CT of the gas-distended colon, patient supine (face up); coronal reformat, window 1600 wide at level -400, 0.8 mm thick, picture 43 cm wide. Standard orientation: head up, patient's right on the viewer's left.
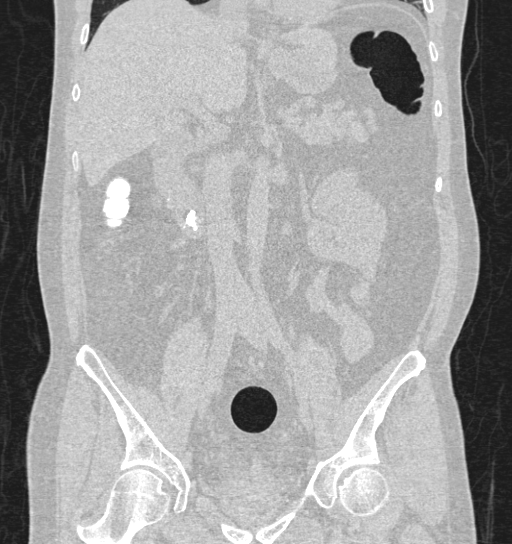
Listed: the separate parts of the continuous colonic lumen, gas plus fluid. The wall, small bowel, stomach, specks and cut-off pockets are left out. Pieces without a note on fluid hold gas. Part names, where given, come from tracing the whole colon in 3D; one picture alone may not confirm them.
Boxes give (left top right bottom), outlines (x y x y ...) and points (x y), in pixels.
Colon lumen: 3 pieces.
1. Ascending colon near the right colic (hepatic) flexure, on the patient's right: (103 179 130 226); 2.0 cm wide; filled with fluid, contrast-tagged, about 2050 HU.
2. Sigmoid colon, near the midline: (231 387 276 432); 3.6 cm wide.
3. Descending colon running into the left colic (splenic) flexure, on the patient's left: outline (386 31 402 37 418 62 423 80 419 85 421 95 410 103 420 103 415 112 407 113 385 100 370 74 373 67 356 63 351 53 352 42 358 35 372 32 373 39); 3.8 cm wide.